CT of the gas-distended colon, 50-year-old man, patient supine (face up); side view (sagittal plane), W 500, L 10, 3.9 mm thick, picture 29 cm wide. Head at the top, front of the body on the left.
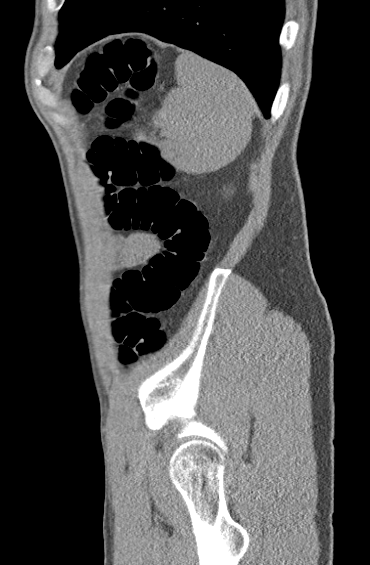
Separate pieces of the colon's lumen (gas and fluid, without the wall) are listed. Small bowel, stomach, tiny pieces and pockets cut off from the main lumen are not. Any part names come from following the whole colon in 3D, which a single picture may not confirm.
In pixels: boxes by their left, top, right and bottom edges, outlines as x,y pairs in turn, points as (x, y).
The plane lies 10 cm left of the midline. The open lumen of the colon shows in 8 places.
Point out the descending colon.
Outline (102,136,109,137,114,148,115,140,122,139,127,153,130,152,131,141,137,145,140,156,144,155,141,145,152,148,157,157,170,169,170,174,163,177,157,164,158,179,143,184,139,179,139,171,135,168,135,181,123,184,115,183,112,180,113,170,108,169,104,182,94,169,97,165,88,156,90,151,98,154,92,146), 1.9 cm wide, filled with gas; (l=108, t=100, r=130, b=118), 1.4 cm wide, filled with gas; descending colon near the sigmoid colon, outline (153,186,177,194,173,207,191,204,206,221,208,241,201,258,191,260,198,267,187,285,172,286,179,293,172,304,147,311,125,298,130,309,117,311,116,280,123,283,124,273,138,271,145,283,143,269,155,267,154,257,178,255,165,243,181,227,164,239,152,229,152,219,147,228,141,218,134,227,132,216,127,228,111,221,108,198,115,195,118,205,119,193,132,189,137,205,138,190), 2.5 cm wide, gas only.
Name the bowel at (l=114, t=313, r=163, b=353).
Sigmoid colon near the descending colon, 1.4 cm wide, filled with gas.
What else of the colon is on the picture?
Transverse colon near the splenic flexure, (l=73, t=91, r=91, b=110), 1.1 cm wide, no fluid.
Splenic flexure, outline (116,41,122,46,128,41,139,42,147,51,144,65,135,70,131,61,127,59,125,65,129,75,124,81,120,81,115,69,107,65,105,68,113,77,116,86,109,90,96,79,97,85,105,92,105,95,100,100,94,100,79,82,91,59,94,56,103,55,105,48), 1.8 cm wide, filled with gas.
Sigmoid colon, (l=121, t=346, r=134, b=359), 0.7 cm wide, filled with gas.
Splenic flexure, outline (152,64,154,74,151,84,146,88,142,89,135,87,131,82,133,76,135,74,146,71), 1.2 cm wide, no fluid.